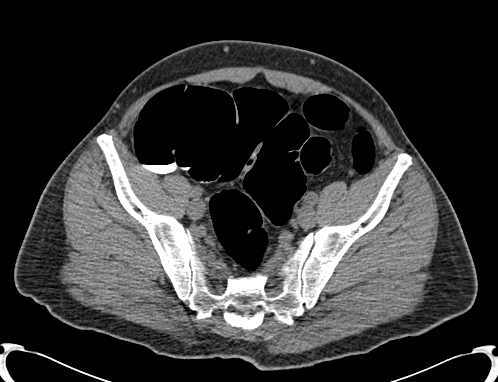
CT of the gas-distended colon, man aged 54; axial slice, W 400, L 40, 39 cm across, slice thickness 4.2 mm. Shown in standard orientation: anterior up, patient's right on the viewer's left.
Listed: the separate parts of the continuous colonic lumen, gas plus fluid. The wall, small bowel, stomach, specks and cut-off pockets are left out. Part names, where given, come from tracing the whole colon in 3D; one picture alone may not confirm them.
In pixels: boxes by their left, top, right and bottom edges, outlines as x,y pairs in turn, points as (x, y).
Position: supine, as the fluid layers on the back side.
The slice lies about 8 cm below the iliac crests. 6 separate pieces of colon lumen.
Colon, on the patient's right, at (l=136, t=86, r=286, b=179): 5.2 cm wide, under 5% fluid, tagged bright, near 900 HU, up to 9 mm deep, fluid at (l=142, t=161, r=176, b=172). Colon, near the midline, at (l=210, t=191, r=265, b=262): 3.2 cm wide, no fluid. Colon, near the midline, at outline (293,114,304,121,308,134,298,147,287,149,286,153,296,153,292,161,298,163,305,177,305,189,289,207,288,217,276,223,244,182,269,135): 4.2 cm wide, gas-filled, no fluid. Colon, on the patient's left, at (l=301, t=138, r=328, b=172): 1.9 cm wide, filled with gas. Colon, on the patient's left, at (l=305, t=95, r=347, b=127): 2.5 cm wide, gas-filled, no fluid. Colon, on the patient's left, at (l=354, t=133, r=372, b=170): 1.5 cm wide, filled with gas.